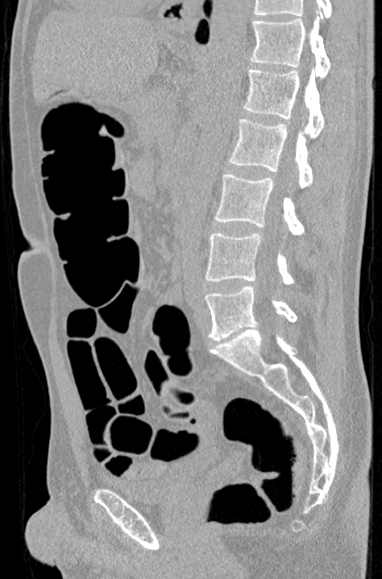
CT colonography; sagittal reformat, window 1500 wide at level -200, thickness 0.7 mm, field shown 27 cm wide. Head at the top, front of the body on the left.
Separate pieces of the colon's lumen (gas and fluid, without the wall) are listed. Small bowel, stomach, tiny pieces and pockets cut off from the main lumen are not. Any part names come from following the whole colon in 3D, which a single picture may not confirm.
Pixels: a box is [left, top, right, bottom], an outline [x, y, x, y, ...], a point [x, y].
The fluid lies against the posterior wall of the bowel, so the patient is supine (lying on the back).
The plane lies 1 cm left of the midline. Colon lumen: 5 pieces.
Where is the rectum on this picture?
[208, 483, 269, 522], 2.6 cm wide, gas-filled, no fluid; rectum near the sigmoid colon, outline [237, 398, 259, 405, 278, 422, 282, 436, 290, 439, 294, 455, 289, 458, 292, 463, 290, 474, 300, 475, 302, 500, 288, 512, 285, 509, 279, 511, 262, 487, 264, 480, 275, 479, 281, 473, 255, 468, 253, 445, 225, 435, 224, 412], 2.8 cm wide, about 10% fluid, not tagged, about 20 HU, up to 12 mm deep, fluid at [286, 472, 302, 512].
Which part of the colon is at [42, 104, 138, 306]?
Transverse colon running into the hepatic flexure, 5.1 cm wide, under 5% fluid, not tagged, about 60 HU, up to 11 mm deep, fluid at [113, 148, 127, 170] and [128, 213, 133, 223].
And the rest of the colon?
Sigmoid colon, [153, 305, 190, 374], 2.3 cm wide, gas only.
Sigmoid colon, [179, 394, 192, 403], 0.7 cm wide, gas only.